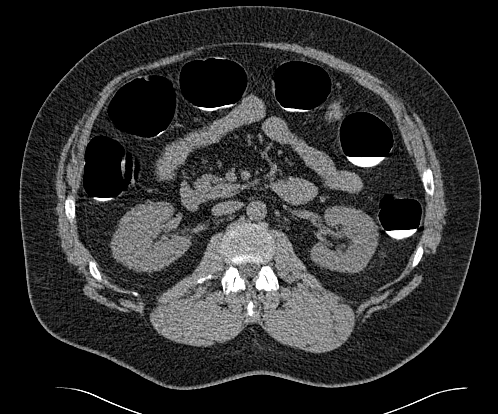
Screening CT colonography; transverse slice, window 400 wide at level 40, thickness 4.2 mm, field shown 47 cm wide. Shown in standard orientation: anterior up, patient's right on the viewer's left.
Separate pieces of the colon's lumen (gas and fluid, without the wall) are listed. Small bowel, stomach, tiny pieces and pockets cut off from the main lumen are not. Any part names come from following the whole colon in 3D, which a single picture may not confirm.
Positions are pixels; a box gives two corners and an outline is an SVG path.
Patient supine: fluid settles along the back wall.
Level: about 9 cm above the iliac crests. Colon lumen: 7 pieces.
1. Colon, on the patient's right: x1=84 y1=137 x2=121 y2=196; 3.3 cm wide; gas, with bright residue at its wall.
2. Colon, on the patient's right: x1=110 y1=77 x2=174 y2=135; 5.0 cm wide; gas-filled; some tagged residue lies along the wall.
3. Colon, on the patient's right: x1=126 y1=163 x2=131 y2=182; 0.5 cm wide; gas only.
4. Colon, on the patient's right: x1=181 y1=59 x2=245 y2=110; 4.5 cm wide; filled with gas.
5. Colon, on the patient's left: x1=276 y1=62 x2=329 y2=111; 4.3 cm wide; filled with gas.
6. Colon, on the patient's left: x1=341 y1=113 x2=392 y2=165; 4.5 cm wide; fluid fills about 15%, tagged bright, near 770 HU, up to 10 mm deep, fluid at x1=349 y1=155 x2=383 y2=165.
7. Colon, on the patient's left: x1=379 y1=200 x2=420 y2=237; 3.2 cm wide; fluid fills about 20%, tagged bright, near 660 HU, up to 10 mm deep, fluid at x1=387 y1=227 x2=415 y2=237.